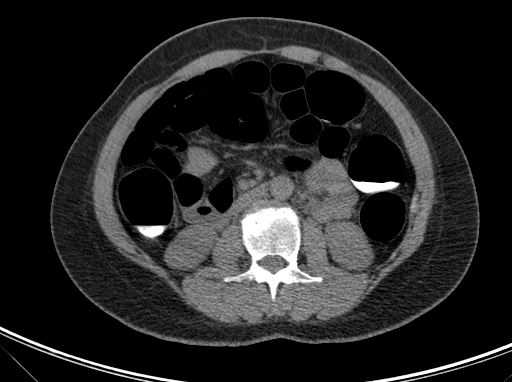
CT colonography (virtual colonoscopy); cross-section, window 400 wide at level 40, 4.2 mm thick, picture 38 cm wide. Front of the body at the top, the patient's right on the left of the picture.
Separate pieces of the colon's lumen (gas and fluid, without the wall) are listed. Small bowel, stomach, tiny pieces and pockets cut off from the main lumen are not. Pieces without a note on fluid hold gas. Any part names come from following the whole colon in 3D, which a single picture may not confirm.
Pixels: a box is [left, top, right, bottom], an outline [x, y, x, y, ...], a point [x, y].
The fluid lies against the back wall of the bowel, so the patient is supine (lying on the back).
The slice lies about 8 cm above the top of the iliac crests. 4 separate pieces of colon lumen.
1. Ascending colon, on the patient's right: [121, 170, 171, 235]; 3.5 cm wide; 10% of it is fluid, tagged bright, near 410 HU, up to 10 mm deep, fluid at [134, 223, 165, 235].
2. Transverse colon, on the patient's left: [307, 72, 363, 121]; 3.4 cm wide.
3. Transverse colon, on the patient's left: [350, 143, 402, 191]; 3.4 cm wide; 20% of it is fluid, tagged bright, near 590 HU, up to 10 mm deep, fluid at [353, 178, 398, 191].
4. Descending colon, on the patient's left: [361, 194, 402, 239]; 3.0 cm wide.